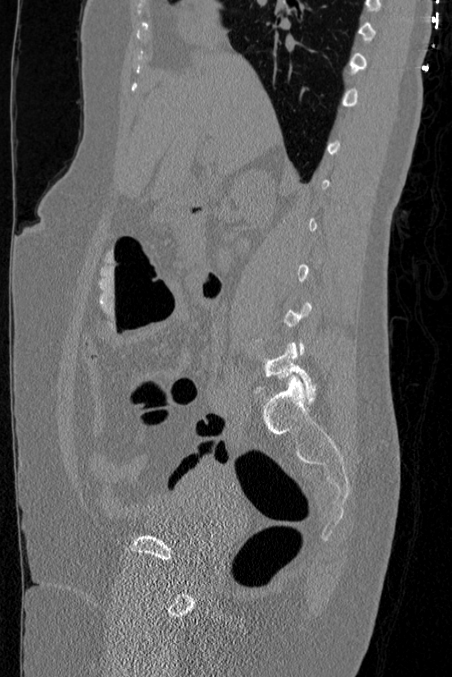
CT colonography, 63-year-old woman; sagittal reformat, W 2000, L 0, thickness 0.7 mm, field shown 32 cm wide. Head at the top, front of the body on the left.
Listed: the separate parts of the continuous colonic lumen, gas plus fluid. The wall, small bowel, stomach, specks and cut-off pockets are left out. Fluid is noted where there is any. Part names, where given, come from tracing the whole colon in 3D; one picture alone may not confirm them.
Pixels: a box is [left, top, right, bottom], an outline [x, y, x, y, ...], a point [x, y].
Patient prone (lying on the front): fluid settles along the anterior wall.
The plane lies 3 cm right of the midline. 5 separate pieces of colon lumen.
Transverse colon at [98, 237, 173, 334]: 4.0 cm wide, fluid fills about 20%, tagged bright, near 300 HU, up to 14 mm deep, fluid at [98, 247, 117, 334]. Cecum near the ascending colon at outline [149, 382, 153, 383, 153, 385, 157, 387, 164, 395, 164, 405, 144, 407, 146, 405, 144, 402, 133, 402, 133, 398, 131, 397, 133, 393, 143, 384]: 1.4 cm wide. Cecum near the ascending colon at [142, 411, 166, 423]: 0.9 cm wide. Rectum at [233, 526, 300, 586]: 2.9 cm wide. Rectosigmoid region at outline [253, 450, 254, 454, 258, 451, 271, 459, 296, 484, 307, 503, 307, 513, 301, 520, 269, 517, 247, 497, 235, 463, 239, 457]: 3.1 cm wide.